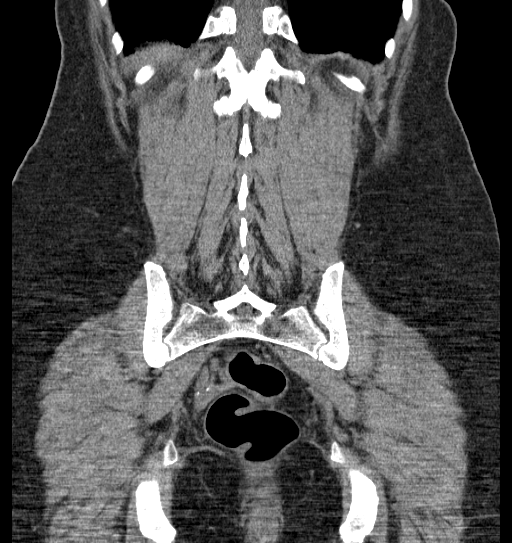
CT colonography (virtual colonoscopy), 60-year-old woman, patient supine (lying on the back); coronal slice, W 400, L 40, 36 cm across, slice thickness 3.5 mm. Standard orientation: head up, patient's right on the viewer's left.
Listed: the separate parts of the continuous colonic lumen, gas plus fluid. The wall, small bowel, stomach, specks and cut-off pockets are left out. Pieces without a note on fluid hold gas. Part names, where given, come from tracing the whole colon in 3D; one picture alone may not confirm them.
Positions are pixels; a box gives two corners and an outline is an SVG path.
Colon lumen: 2 pieces.
1. Rectum, near the midline: outline M227 396H237L245 402L232 411L235 418L262 412L278 414L292 422L296 434L262 458L249 457L255 445L251 440L234 445L217 440L207 428V419L213 406Z; 2.6 cm wide.
2. Rectosigmoid region, near the midline: outline M240 354H245L251 360L255 369L258 367H268L278 371L284 382L279 391L265 394L258 389L248 386L246 381H240L233 377L230 367L238 360Z; 1.8 cm wide.